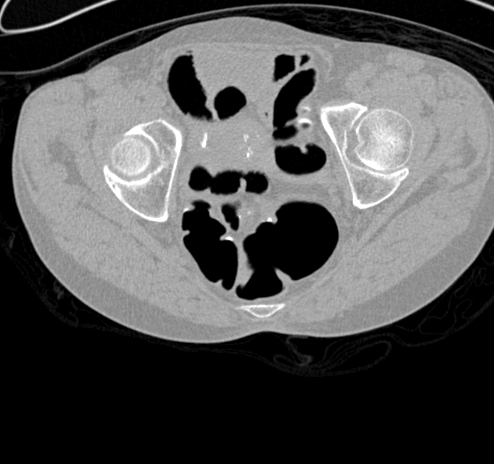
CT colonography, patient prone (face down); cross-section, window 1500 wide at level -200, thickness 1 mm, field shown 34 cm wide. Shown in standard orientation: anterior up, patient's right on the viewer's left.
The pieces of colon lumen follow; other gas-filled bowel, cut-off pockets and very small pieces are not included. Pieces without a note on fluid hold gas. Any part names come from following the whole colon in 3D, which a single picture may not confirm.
In pixels: boxes by their left, top, right and bottom edges, outlines as x,y pairs in turn, points as (x, y).
The slice lies about 12 cm below the iliac crests. Colon lumen: 3 pieces.
Sigmoid colon near the rectum, on the patient's right, at outline (195,202,208,204,208,216,225,230,218,239,232,242,236,249,236,271,230,288,223,285,222,278,210,280,185,245,184,237,190,230,183,229,183,217,184,213,195,209): 2.6 cm wide, gas-filled; some tagged residue lies along the wall. Sigmoid colon, near the midline, at (l=222, t=205, r=237, b=229): 0.8 cm wide. Rectum near the sigmoid colon, near the midline, at outline (297,202,319,205,330,214,337,230,331,253,318,268,297,279,274,267,281,283,281,289,274,294,250,299,239,296,237,288,242,289,254,273,244,248,245,239,262,223,274,225,282,206): 4.3 cm wide.